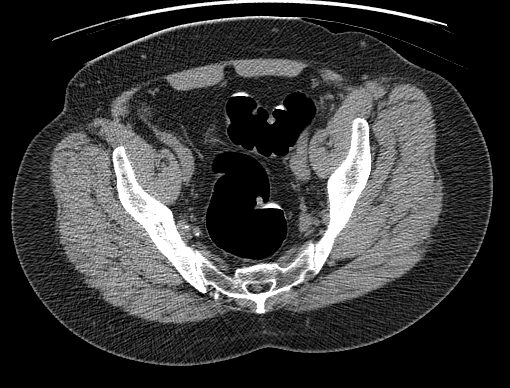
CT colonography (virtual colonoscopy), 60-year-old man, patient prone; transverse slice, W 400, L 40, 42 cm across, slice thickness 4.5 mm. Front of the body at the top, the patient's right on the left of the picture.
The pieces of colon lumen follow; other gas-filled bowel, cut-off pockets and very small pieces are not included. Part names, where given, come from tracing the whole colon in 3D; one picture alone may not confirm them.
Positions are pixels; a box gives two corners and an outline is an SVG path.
The slice lies about 10 cm below the top of the iliac crests. The open lumen of the colon shows in 2 places.
| Part | Side | Place | Width | Content |
| --- | --- | --- | --- | --- |
| upper rectum or lowest sigmoid colon | near the midline | x1=207 y1=154 x2=285 y2=257 | 4.0 cm | a little fluid, tagged bright, near 350 HU, up to 5 mm deep, fluid at x1=264 y1=204 x2=279 y2=209 |
| sigmoid colon | near the midline | outline M238 92L246 93L254 104L247 113L259 117L260 110H263L267 115L264 120L269 126L277 121L275 111H288L285 101L290 95L302 94L309 102L311 113L284 153L278 154L271 150L269 154H264L259 151L256 141L249 148L232 140L228 130L232 125L228 107L233 95Z | 2.4 cm | under 5% fluid, tagged bright, near 370 HU, up to 5 mm deep, fluid at x1=233 y1=92 x2=248 y2=97 |